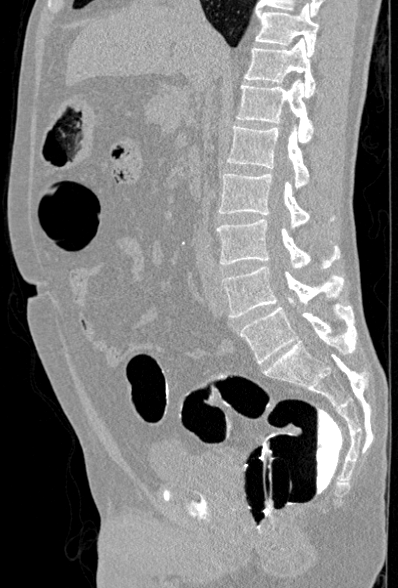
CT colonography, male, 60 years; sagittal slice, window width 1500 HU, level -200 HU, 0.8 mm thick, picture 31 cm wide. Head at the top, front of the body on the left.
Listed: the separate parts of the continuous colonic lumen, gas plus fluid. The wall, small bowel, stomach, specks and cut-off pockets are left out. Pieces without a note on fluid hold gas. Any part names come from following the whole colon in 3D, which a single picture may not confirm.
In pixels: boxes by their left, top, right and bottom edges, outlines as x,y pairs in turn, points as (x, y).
Position: supine (face up), as the fluid layers on the posterior side.
The plane lies 1 cm right of the midline. Colon lumen: 6 pieces.
Transverse colon at (l=38, t=181, r=99, b=250): 4.2 cm wide. Sigmoid colon at (l=127, t=354, r=165, b=421): 2.6 cm wide, gas-filled; some tagged residue lies along the wall. Sigmoid colon at outline (208,387,207,397,202,402,207,406,218,408,224,415,228,416,230,421,229,436,224,437,219,442,203,441,182,421,186,397,192,392): 2.6 cm wide, 5% of it is fluid, contrast-tagged, about 200 HU, up to 5 mm deep, fluid at (l=224, t=415, r=230, b=438). Sigmoid colon at outline (229,377,244,378,265,392,268,400,260,415,257,417,244,415,224,399,215,383): 2.5 cm wide, gas, with bright residue at its wall. Rectum at (l=245, t=447, r=263, b=522): 1.4 cm wide, gas-filled; some tagged residue lies along the wall. Rectum near the sigmoid colon at (l=268, t=400, r=341, b=508): 4.4 cm wide, 30% of it is fluid, tagged bright, near 1700 HU, up to 22 mm deep, fluid at (l=314, t=408, r=341, b=493).